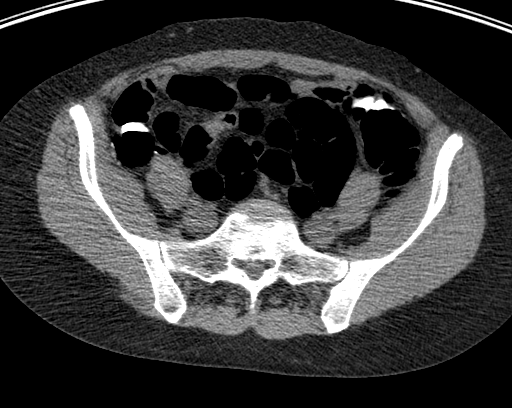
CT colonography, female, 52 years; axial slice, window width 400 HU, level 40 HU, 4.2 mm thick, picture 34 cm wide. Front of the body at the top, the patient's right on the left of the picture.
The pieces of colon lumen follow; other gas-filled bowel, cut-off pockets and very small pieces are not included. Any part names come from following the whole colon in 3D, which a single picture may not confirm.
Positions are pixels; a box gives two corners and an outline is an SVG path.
Patient prone (face down): fluid settles along the front wall.
Height: about 5 cm below the top of the iliac crests. 2 separate pieces of colon lumen.
| Part | Side | Place | Width | Content |
| --- | --- | --- | --- | --- |
| cecum | on the patient's right | x1=116 y1=124 x2=149 y2=161 | 1.7 cm | fluid fills about 20%, tagged bright, near 1440 HU, up to 7 mm deep, fluid at x1=123 y1=124 x2=144 y2=133 |
| sigmoid colon near the descending colon | on the patient's left | outline M365 100L380 101L391 107L417 136L415 142L405 146L409 153L415 150L416 157L408 164L406 175L400 183L387 182V179L400 173L398 168L381 171L389 164L388 159L381 158L374 165L367 157L364 134L370 121L367 120L363 125L362 121L369 111L362 108L359 113L357 106Z | 2.9 cm | 10% of it is fluid, tagged bright, near 810 HU, up to 9 mm deep, fluid at x1=357 y1=100 x2=393 y2=112 |